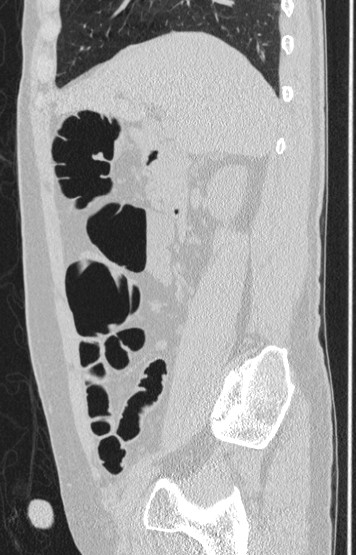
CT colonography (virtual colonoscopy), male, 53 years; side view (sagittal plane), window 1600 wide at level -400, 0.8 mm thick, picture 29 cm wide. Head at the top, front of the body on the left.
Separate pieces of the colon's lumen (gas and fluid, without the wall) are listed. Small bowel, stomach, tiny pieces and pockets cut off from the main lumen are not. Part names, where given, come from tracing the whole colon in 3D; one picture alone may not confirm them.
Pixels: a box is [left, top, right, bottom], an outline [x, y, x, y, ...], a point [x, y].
Patient supine (lying on the back): fluid settles along the posterior wall.
The plane lies 6 cm right of the midline. 4 separate pieces of colon lumen.
Colon at outline [87, 110, 97, 113, 102, 120, 105, 117, 110, 124, 114, 119, 119, 130, 112, 143, 110, 159, 102, 151, 90, 156, 95, 161, 108, 163, 108, 173, 98, 177, 109, 178, 110, 188, 79, 208, 77, 200, 82, 196, 69, 197, 63, 192, 59, 180, 70, 178, 57, 176, 55, 167, 66, 164, 54, 159, 52, 148, 56, 138, 68, 139, 58, 132, 64, 122, 72, 116, 79, 119, 79, 113]: 3.1 cm wide, no fluid. Colon at [66, 262, 129, 336]: 4.1 cm wide, no fluid. Colon at [87, 204, 175, 271]: 4.9 cm wide, fluid fills about 30%, not tagged, about 50 HU, up to 30 mm deep, fluid at [139, 208, 175, 266]. Colon at [131, 287, 139, 312]: 0.6 cm wide, gas only.